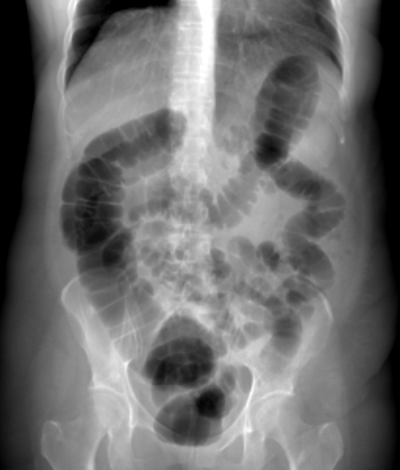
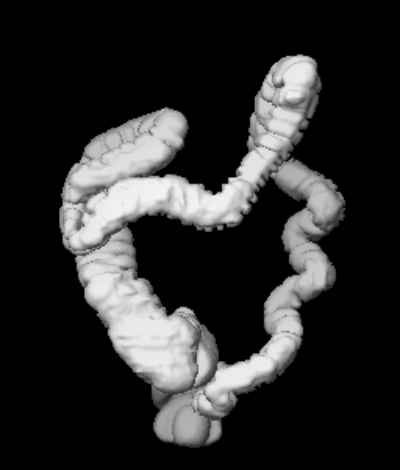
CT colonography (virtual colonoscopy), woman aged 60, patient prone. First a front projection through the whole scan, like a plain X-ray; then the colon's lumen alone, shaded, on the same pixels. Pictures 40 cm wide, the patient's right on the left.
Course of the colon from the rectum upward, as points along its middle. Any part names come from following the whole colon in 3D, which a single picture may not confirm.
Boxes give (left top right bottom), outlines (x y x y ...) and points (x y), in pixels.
Rectum: (204 437) to (202 407) to (171 396) to (164 386).
Upper rectum or lowest sigmoid colon: (164 386) to (191 367) to (188 350).
Sigmoid colon: (188 350) to (155 369) to (176 375) to (210 373) to (221 389) to (211 410) to (220 393) to (254 375) to (282 351) to (286 329) to (281 324).
Sigmoid-descending junction: (281 324) to (288 295) to (320 282) to (319 266).
Descending colon: (319 266) to (299 246) to (316 224) to (329 204) to (307 184) to (277 164) to (270 149) to (273 114) to (281 89).
Splenic flexure: (281 89) to (296 74) to (295 108).
Transverse colon: (295 108) to (277 142) to (252 172) to (230 204) to (196 208) to (160 196) to (123 206) to (96 233) to (73 236) to (77 198) to (101 172) to (137 158) to (169 136) to (157 129).
Hepatic flexure: (157 129) to (121 145) to (99 170).
Ascending colon: (99 170) to (99 209) to (106 246) to (107 270) to (123 303) to (140 327).
Upper cecum or lowest ascending colon: (140 327) to (165 355).
Cecum: (165 355) to (187 368) to (196 372).
Centerline length 192 cm. It holds 1,770 mL of gas and 310 mL of fluid. The largest share of the fluid, 100 mL, is in the transverse colon. Widest in the upper cecum or lowest ascending colon, 4.4 cm. The splenic flexure is 19 cm and the hepatic flexure 12 cm above the top of the iliac crests.